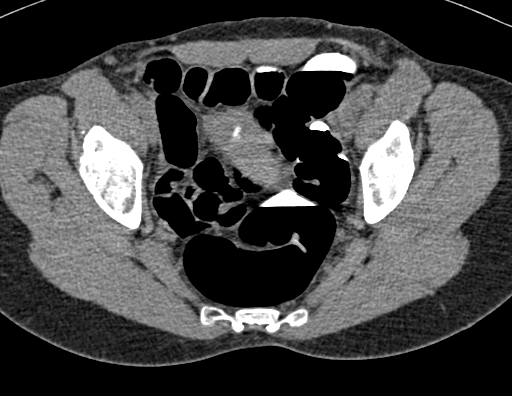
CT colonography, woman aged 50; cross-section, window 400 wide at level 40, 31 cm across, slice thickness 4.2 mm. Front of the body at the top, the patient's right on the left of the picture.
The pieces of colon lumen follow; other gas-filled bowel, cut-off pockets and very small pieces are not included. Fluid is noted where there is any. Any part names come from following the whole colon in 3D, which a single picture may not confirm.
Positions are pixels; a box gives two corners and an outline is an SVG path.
Position: prone, as the fluid layers on the anterior side.
The slice lies about 10 cm below the iliac crests. Colon lumen: 2 pieces.
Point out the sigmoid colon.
Sigmoid colon near the rectum, across the midline, outline M283 192L295 193L311 208H323L334 223L329 244L305 286L289 298L266 304L239 305L206 294L186 267L187 250L198 238L222 239L238 252L259 254L295 247L304 256H310L301 234L294 228L280 243L267 237L263 242L257 241L243 233L247 219L262 204Z, 3.2 cm wide, 5% of it is fluid, tagged bright, near 1100 HU, up to 10 mm deep, fluid at x1=260 y1=192 x2=310 y2=208; on the patient's left, outline M321 55H340L351 63L348 76L339 78L343 91L336 105L320 116L308 113L302 124L309 131L315 122L323 123L328 135L339 145L334 155L347 164V192L334 203L319 201L295 188V182L315 188L322 182L317 176L298 174L295 169L305 160L298 154L288 158L275 137L277 102L291 97L287 91L290 79Z, 2.9 cm wide, about 10% fluid, tagged bright, near 1180 HU, up to 12 mm deep, fluid at x1=302 y1=55 x2=351 y2=74 and x1=310 y1=121 x2=328 y2=132.
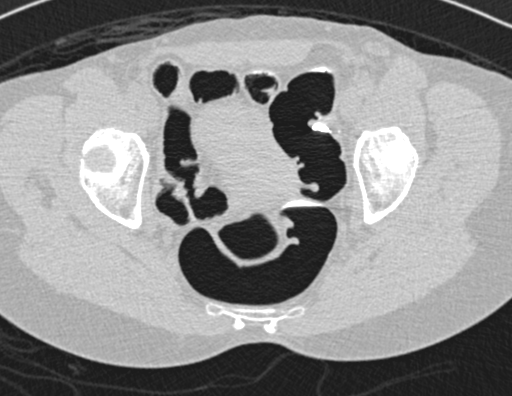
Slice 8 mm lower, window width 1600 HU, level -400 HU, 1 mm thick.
The open lumen of the colon shows in 3 places.
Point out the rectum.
Near the midline, x1=219 y1=215 x2=276 y2=257, 2.3 cm wide.
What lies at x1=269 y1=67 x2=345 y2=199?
Sigmoid colon, 2.3 cm wide, about 5% fluid, contrast-tagged, about 2320 HU, up to 7 mm deep, fluid at x1=309 y1=67 x2=329 y2=73 and x1=312 y1=123 x2=329 y2=134.
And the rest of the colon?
Sigmoid colon near the rectum, across the midline, outline M293 201L312 202L315 208L327 209L336 227L332 245L306 287L269 303L230 302L193 287L179 260L180 246L191 231H206L219 252L238 268L258 266L277 259L290 245L300 243L298 237L287 235L295 224L283 211Z, 2.6 cm wide, a little fluid, tagged bright, near 730 HU, up to 5 mm deep, fluid at x1=285 y1=201 x2=314 y2=209.
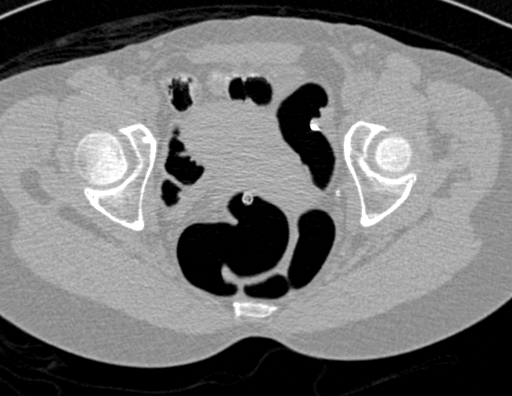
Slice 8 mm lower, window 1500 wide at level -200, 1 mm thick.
The open lumen of the colon shows in 3 places.
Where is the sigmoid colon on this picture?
Sigmoid colon near the rectum, on the patient's left, outline M313 210L324 212L331 219L334 228L330 248L315 274L299 287L289 285L277 297L248 294L245 287L263 283L278 275L289 282V268L300 236L299 220Z, 2.1 cm wide; on the patient's left, outline M307 84L319 86L326 96V103L317 109L319 116H312L308 122L309 126L314 124L318 127L317 131L325 138L333 157L328 181L321 188L315 182L310 167L284 138L278 117L282 103Z, 1.9 cm wide, almost all gas.
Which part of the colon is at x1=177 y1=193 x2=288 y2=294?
Rectum near the sigmoid colon, 3.3 cm wide.